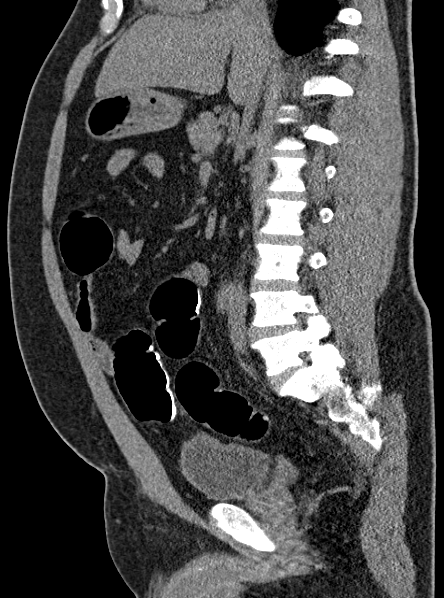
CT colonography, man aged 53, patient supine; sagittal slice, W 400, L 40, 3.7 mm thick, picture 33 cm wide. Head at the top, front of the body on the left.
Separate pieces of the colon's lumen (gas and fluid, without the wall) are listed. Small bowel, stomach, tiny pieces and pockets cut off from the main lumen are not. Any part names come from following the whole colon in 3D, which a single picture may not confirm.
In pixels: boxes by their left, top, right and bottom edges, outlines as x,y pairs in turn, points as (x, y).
The plane lies 2 cm right of the midline. 5 separate pieces of colon lumen.
1. Transverse colon: (l=61, t=218, r=111, b=273); 3.5 cm wide; filled with gas.
2. Sigmoid colon: outline (131,331,139,331,148,339,147,347,141,353,153,354,163,372,165,382,162,390,171,394,174,407,173,416,167,420,154,416,138,417,121,392,116,378,118,351,115,346); 3.4 cm wide; under 5% fluid, tagged bright, near 630 HU, up to 4 mm deep, fluid at (l=170, t=400, r=174, b=416).
3. Sigmoid colon: (l=151, t=280, r=198, b=356); 2.8 cm wide; gas, with bright residue at its wall.
4. Sigmoid colon near the rectum: outline (192,364,201,365,215,376,216,383,211,389,214,395,230,393,245,400,245,406,250,412,236,434,220,430,205,420,197,420,179,398,178,374); 2.8 cm wide; gas-filled, no fluid.
5. Upper rectum or lowest sigmoid colon: outline (257,415,259,416,265,426,261,434,254,437,244,435,246,429,252,422,254,417); 1.1 cm wide; no fluid.